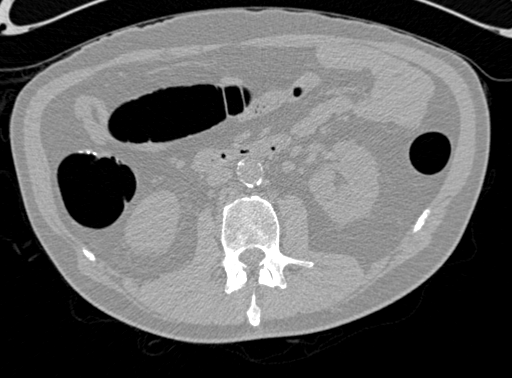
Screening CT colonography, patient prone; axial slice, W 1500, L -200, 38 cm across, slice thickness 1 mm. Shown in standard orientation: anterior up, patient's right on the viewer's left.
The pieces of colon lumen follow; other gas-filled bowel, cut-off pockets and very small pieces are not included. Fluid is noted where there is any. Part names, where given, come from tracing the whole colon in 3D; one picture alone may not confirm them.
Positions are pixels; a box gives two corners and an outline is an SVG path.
The slice lies about 8 cm above the top of the iliac crests. 4 separate pieces of colon lumen.
1. Loop of colon, on the patient's right: x1=58 y1=154 x2=135 y2=227; 4.5 cm wide; gas, with bright residue at its wall.
2. Loop of colon, on the patient's right: x1=109 y1=85 x2=225 y2=142; 3.7 cm wide.
3. Loop of colon, near the midline: x1=225 y1=87 x2=242 y2=114; 1.1 cm wide.
4. Loop of colon, on the patient's left: x1=410 y1=132 x2=449 y2=173; 2.9 cm wide.
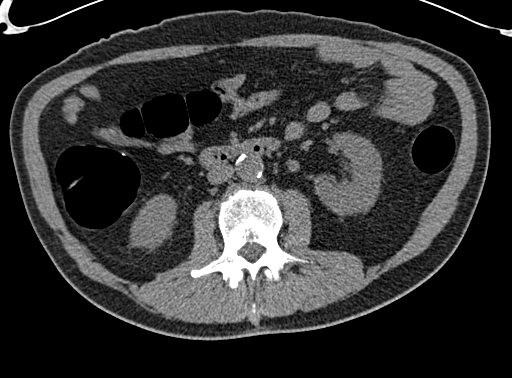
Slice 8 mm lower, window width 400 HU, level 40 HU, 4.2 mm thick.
The open lumen of the colon shows in 5 places.
1. Loop of colon, on the patient's right: x1=59 y1=148 x2=138 y2=226; 3.7 cm wide.
2. Loop of colon, on the patient's right: x1=124 y1=114 x2=142 y2=133; 1.2 cm wide.
3. Loop of colon, on the patient's right: x1=143 y1=97 x2=187 y2=135; 2.6 cm wide.
4. Loop of colon, on the patient's right: x1=187 y1=94 x2=217 y2=122; 1.5 cm wide.
5. Loop of colon, on the patient's left: x1=413 y1=128 x2=453 y2=171; 2.8 cm wide.
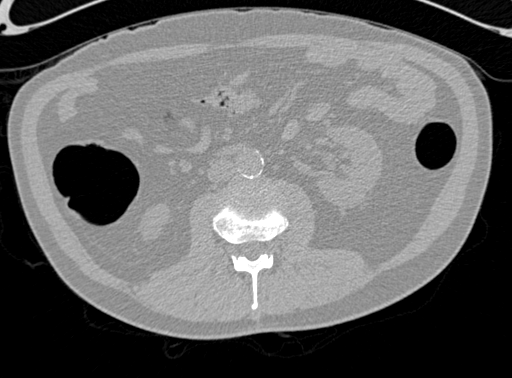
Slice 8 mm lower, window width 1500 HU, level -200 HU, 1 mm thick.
Colon lumen: 2 pieces.
1. Loop of colon, on the patient's right: x1=53 y1=144 x2=138 y2=224; 5.0 cm wide.
2. Loop of colon, on the patient's left: x1=416 y1=123 x2=455 y2=168; 2.8 cm wide.